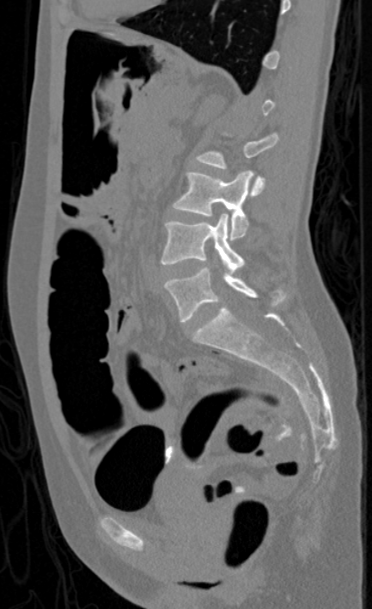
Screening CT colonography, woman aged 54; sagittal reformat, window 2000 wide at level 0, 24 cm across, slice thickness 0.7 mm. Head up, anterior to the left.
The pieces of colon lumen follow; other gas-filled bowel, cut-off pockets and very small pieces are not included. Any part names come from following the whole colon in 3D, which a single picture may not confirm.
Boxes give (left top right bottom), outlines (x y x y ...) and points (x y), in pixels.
Patient supine (face up): fluid settles along the back wall.
The plane lies 2 cm left of the midline. Colon lumen: 5 pieces.
1. Transverse colon: (48 230 121 433); 3.7 cm wide; gas only.
2. Transverse colon: (95 425 172 511); 3.7 cm wide; about 5% fluid, tagged (540 HU), up to 7 mm deep, fluid at (163 434 172 465).
3. Sigmoid colon: outline (132 355 136 357 138 362 137 365 157 384 162 393 163 399 161 404 152 409 145 409 140 405 130 386 128 372 129 357); 1.6 cm wide; gas-filled, no fluid.
4. Sigmoid colon near the rectum: outline (232 391 237 394 236 398 232 399 220 412 203 444 202 450 195 457 186 454 183 448 182 429 193 408 207 396 227 394); 1.8 cm wide; gas only.
5. Rectum: (226 502 267 565); 2.1 cm wide; gas only.